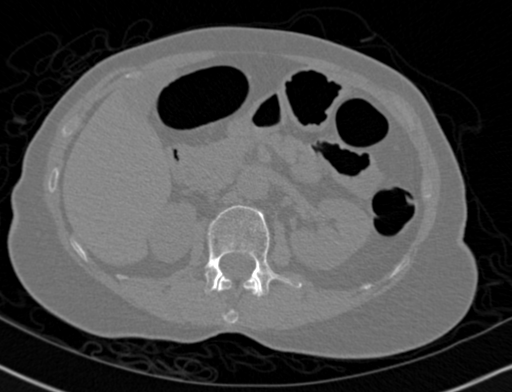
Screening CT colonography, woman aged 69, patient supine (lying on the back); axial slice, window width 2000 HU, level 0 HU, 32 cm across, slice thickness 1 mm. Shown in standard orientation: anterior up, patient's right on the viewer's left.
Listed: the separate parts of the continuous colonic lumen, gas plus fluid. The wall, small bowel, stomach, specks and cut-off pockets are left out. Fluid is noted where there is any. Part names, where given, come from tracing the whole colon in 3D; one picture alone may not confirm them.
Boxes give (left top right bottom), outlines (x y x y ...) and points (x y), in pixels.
The slice lies about 9 cm above the iliac crests. The open lumen of the colon shows in 3 places.
| Part | Side | Place | Width |
| --- | --- | --- | --- |
| transverse colon | near the midline | (158 66 247 128) | 3.2 cm |
| transverse colon near the splenic flexure | on the patient's left | (336 99 387 146) | 2.7 cm |
| descending colon near the splenic flexure | on the patient's left | (373 188 413 234) | 1.9 cm |
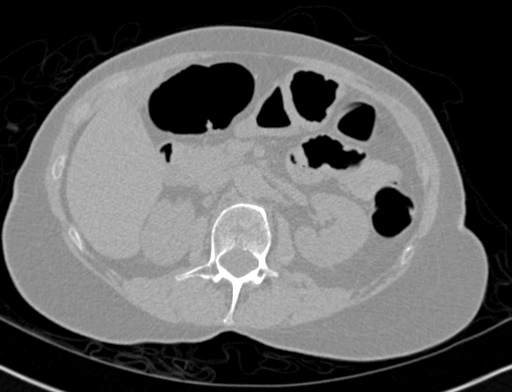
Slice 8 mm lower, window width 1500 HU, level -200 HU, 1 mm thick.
3 separate pieces of colon lumen.
| Part | Side | Place | Width |
| --- | --- | --- | --- |
| transverse colon | on the patient's right | (149 63 253 133) | 3.6 cm |
| transverse colon near the splenic flexure | on the patient's left | (338 104 374 139) | 1.8 cm |
| descending colon near the splenic flexure | on the patient's left | (373 188 412 236) | 2.0 cm |
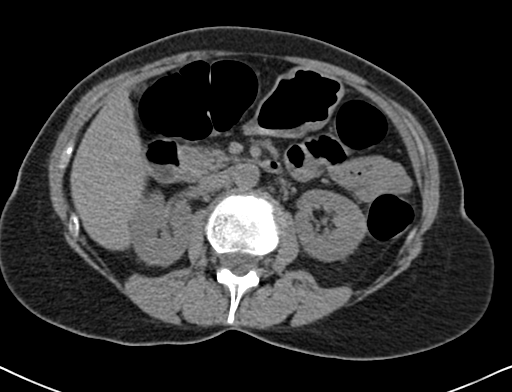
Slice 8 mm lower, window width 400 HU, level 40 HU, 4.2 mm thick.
The open lumen of the colon shows in 3 places.
| Part | Side | Place | Width |
| --- | --- | --- | --- |
| transverse colon | on the patient's right | (141 62 256 138) | 3.1 cm |
| transverse colon near the splenic flexure | on the patient's left | (337 102 385 144) | 2.5 cm |
| descending colon near the splenic flexure | on the patient's left | (369 196 411 237) | 2.2 cm |